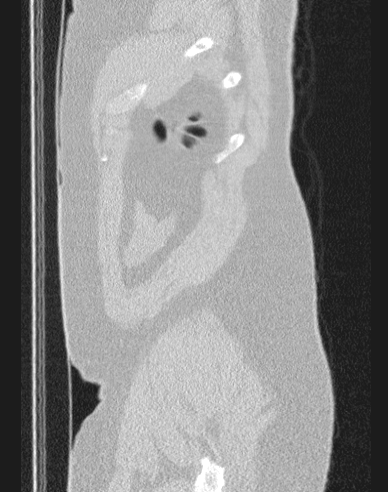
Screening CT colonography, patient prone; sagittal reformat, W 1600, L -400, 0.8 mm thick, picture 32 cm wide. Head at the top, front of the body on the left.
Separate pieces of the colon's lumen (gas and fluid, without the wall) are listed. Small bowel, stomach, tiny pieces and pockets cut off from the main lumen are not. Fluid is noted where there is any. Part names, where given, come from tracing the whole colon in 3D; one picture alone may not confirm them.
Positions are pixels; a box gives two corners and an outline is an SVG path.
The plane lies 15 cm right of the midline. Colon lumen: one piece.
| Part | Place | Width |
| --- | --- | --- |
| transverse colon | x1=155 y1=123 x2=164 y2=138 | 0.7 cm |